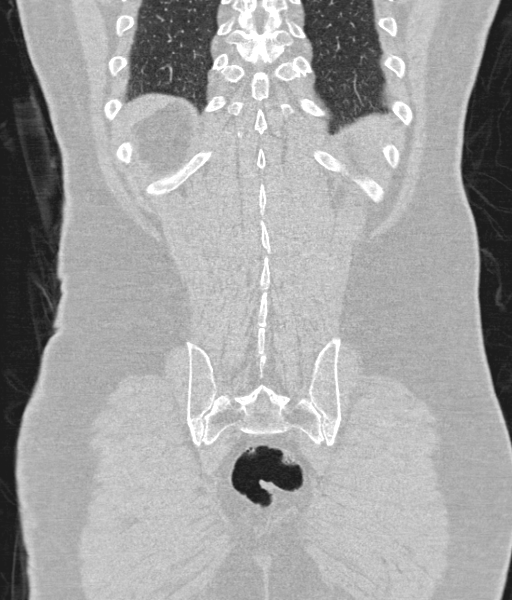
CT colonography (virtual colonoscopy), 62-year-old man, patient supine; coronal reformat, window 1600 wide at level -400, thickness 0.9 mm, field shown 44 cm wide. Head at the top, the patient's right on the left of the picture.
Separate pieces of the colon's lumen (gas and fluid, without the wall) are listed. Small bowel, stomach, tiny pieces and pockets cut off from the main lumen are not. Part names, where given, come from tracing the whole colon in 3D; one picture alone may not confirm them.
Boxes give (left top right bottom), outlines (x y x y ...) and points (x y), in pixels.
The open lumen of the colon shows in one place.
1. Rectum near the sigmoid colon, near the midline: outline (260 446 280 451 279 463 289 467 298 466 301 474 300 484 291 489 260 478 257 482 260 488 269 495 267 504 252 500 238 490 232 480 238 459 256 455 256 450); 2.4 cm wide; gas only.